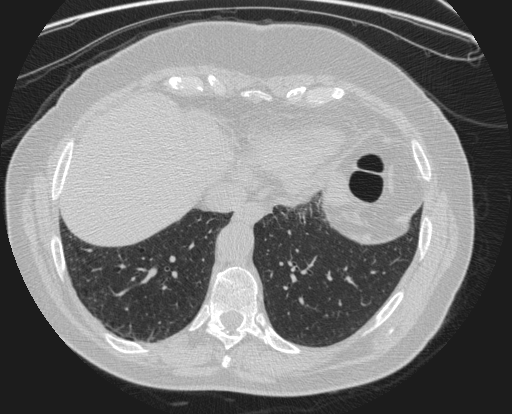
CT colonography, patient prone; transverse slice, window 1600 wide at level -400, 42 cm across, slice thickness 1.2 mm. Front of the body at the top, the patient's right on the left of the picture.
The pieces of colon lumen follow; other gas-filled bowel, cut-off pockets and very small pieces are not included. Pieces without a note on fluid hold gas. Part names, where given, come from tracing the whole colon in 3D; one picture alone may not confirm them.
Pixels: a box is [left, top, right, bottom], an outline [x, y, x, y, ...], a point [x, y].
Level: about 19 cm above the top of the iliac crests. Colon lumen: 2 pieces.
1. Left colic (splenic) flexure, on the patient's left: [349, 171, 382, 201]; 2.2 cm wide.
2. Left colic (splenic) flexure, on the patient's left: [358, 155, 382, 171]; 1.3 cm wide.
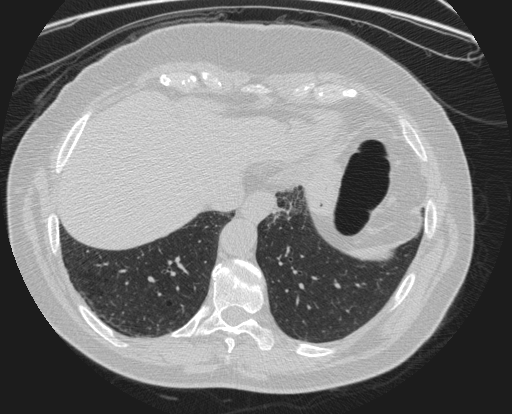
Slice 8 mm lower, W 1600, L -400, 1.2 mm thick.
The open lumen of the colon shows in one place.
1. Left colic (splenic) flexure, on the patient's left: outline [369, 140, 379, 142, 385, 152, 383, 157, 389, 166, 387, 187, 380, 201, 366, 211, 368, 217, 359, 230, 344, 234, 335, 223, 342, 179, 351, 157, 359, 153, 361, 145]; 3.6 cm wide.
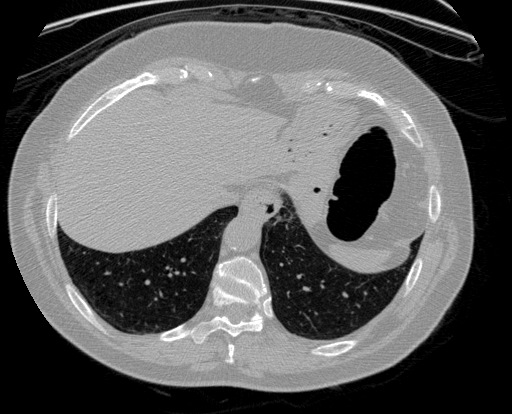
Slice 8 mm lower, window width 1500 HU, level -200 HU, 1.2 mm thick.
The open lumen of the colon shows in one place.
1. Left colic (splenic) flexure, on the patient's left: outline [375, 127, 382, 129, 390, 142, 394, 159, 392, 186, 363, 233, 355, 239, 344, 240, 328, 226, 329, 201, 339, 199, 333, 189, 341, 177, 341, 163, 346, 154, 362, 135]; 4.4 cm wide.